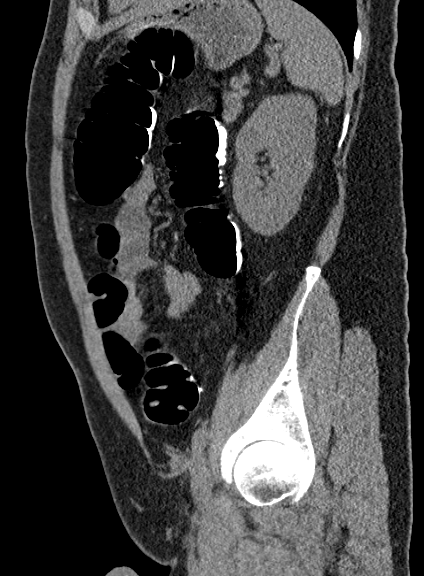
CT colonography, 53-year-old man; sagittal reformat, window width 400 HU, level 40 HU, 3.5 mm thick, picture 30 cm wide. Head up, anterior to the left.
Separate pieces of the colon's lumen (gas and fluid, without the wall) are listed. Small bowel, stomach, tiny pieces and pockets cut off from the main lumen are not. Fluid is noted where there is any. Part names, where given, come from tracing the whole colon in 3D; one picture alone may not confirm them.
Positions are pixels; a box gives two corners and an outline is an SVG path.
Position: supine, as the fluid layers on the posterior side.
The plane lies 9 cm left of the midline. 5 separate pieces of colon lumen.
Left colic (splenic) flexure running into the transverse colon at outline M147 31L158 37L169 32L172 40L177 34L191 67L175 74L173 51L167 73L147 56L157 74L154 85L123 77L151 99L136 102L154 110L151 143L132 155L140 163L132 180L112 198L92 202L77 183L75 143H85L78 132L84 121L95 122L87 116L90 110L111 113L95 107L94 100L100 93L115 96L105 90L113 85L108 79L116 77L111 72L131 69L123 61Z: 3.9 cm wide, under 5% fluid, tagged bright, near 860 HU, fluid at x1=144 y1=108 x2=155 y2=138. Sigmoid colon at outline M173 366L179 367L186 373L183 377L185 383L195 386L197 394L195 404L190 407L184 401L178 402L174 411L186 414L179 421L154 420L148 415V412L160 406L163 399L160 396H150L149 391H166L172 384L170 382L150 384L148 374L152 370H163Z: 1.4 cm wide. Sigmoid colon at x1=150 y1=354 x2=167 y2=363: 0.7 cm wide. Descending colon at x1=165 y1=116 x2=226 y2=205: 3.1 cm wide, 10% of it is fluid, contrast-tagged, about 1070 HU, up to 9 mm deep, fluid at x1=214 y1=121 x2=226 y2=167. Descending colon at x1=185 y1=208 x2=240 y2=276: 3.1 cm wide, 10% of it is fluid, tagged (480 HU), fluid at x1=225 y1=217 x2=240 y2=270.